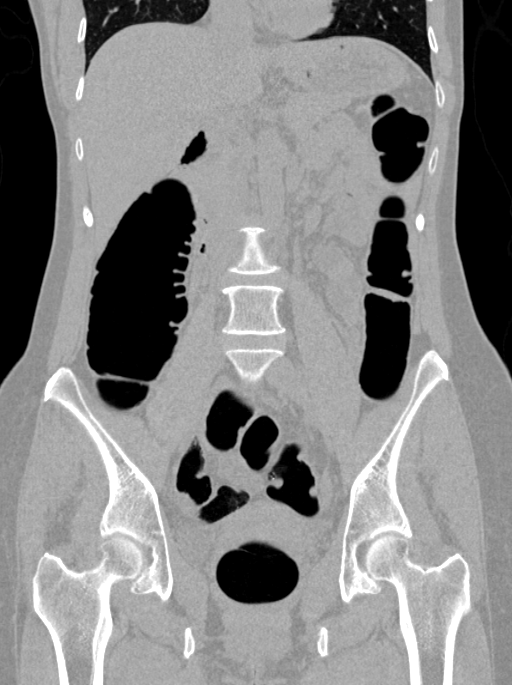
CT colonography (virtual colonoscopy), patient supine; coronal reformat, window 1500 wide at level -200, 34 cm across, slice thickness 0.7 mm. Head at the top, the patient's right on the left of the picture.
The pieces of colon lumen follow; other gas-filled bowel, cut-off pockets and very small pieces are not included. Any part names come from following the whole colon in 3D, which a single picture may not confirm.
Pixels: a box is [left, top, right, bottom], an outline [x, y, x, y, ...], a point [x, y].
11 separate pieces of colon lumen.
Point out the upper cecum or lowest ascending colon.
On the patient's right, [98, 380, 147, 407], 1.7 cm wide, no fluid.
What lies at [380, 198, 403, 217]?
Descending colon, 1.3 cm wide, gas-filled, no fluid.
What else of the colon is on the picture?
Ascending colon, on the patient's right, [87, 180, 194, 380], 5.5 cm wide, no fluid.
Sigmoid colon, near the midline, outline [225, 392, 245, 406, 251, 415, 236, 430, 233, 446, 223, 449, 214, 446, 209, 441, 207, 417, 218, 396], 2.2 cm wide, gas-filled, no fluid.
Rectum, near the midline, [217, 544, 297, 603], 3.6 cm wide, gas only.
Sigmoid colon, near the midline, [241, 417, 277, 468], 1.9 cm wide, gas only.
Sigmoid colon, near the midline, outline [292, 445, 297, 449, 295, 458, 307, 466, 313, 478, 313, 484, 307, 492, 311, 498, 316, 499, 317, 509, 311, 515, 298, 512, 289, 504, 271, 497, 267, 492, 268, 487, 278, 490, 284, 484, 281, 474, 277, 473, 280, 472, 276, 471, 274, 467, 284, 451], 1.8 cm wide, gas only.
Descending colon near the sigmoid colon, on the patient's left, [360, 293, 409, 398], 2.9 cm wide, gas only.
Descending colon, on the patient's left, [367, 220, 411, 296], 2.5 cm wide, gas-filled, no fluid.
Splenic flexure, on the patient's left, [372, 96, 393, 115], 1.0 cm wide, filled with gas.
Descending colon near the splenic flexure, on the patient's left, [373, 108, 427, 181], 2.9 cm wide, gas only.